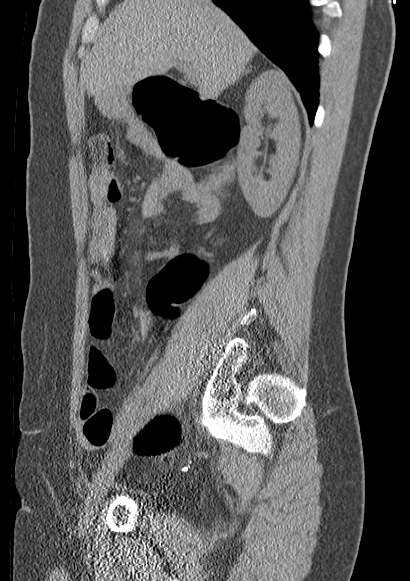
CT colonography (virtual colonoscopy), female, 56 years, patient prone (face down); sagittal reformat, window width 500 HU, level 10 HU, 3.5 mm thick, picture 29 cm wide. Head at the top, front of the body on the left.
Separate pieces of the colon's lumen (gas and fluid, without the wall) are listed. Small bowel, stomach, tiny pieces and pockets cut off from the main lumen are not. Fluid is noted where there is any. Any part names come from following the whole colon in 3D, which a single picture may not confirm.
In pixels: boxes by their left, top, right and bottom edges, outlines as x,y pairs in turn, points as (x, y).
The plane lies 4 cm right of the midline. Colon lumen: 2 pieces.
Transverse colon at outline (157,77,156,83,149,91,147,97,138,110,134,104,133,99,135,86,141,82,148,80,149,78): 1.1 cm wide. Transverse colon running into the right colic (hepatic) flexure at outline (167,78,195,93,201,102,211,100,215,107,225,108,226,113,232,111,238,132,233,145,208,162,196,165,181,162,181,155,161,145,155,128,144,115,157,86): 4.2 cm wide.